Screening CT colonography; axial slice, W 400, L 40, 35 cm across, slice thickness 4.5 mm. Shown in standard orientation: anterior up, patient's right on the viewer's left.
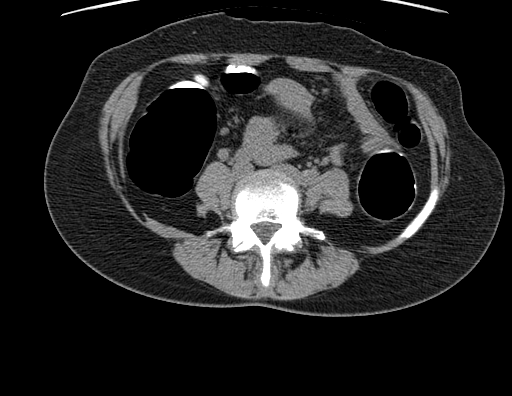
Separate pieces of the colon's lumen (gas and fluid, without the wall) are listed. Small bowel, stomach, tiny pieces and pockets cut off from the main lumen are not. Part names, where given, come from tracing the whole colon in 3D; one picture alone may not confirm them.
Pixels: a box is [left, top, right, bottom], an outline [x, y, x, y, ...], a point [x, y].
The fluid lies against the anterior wall of the bowel, so the patient is prone.
The slice lies at the top of the iliac crests. The open lumen of the colon shows in 2 places.
1. Ascending colon near the cecum, on the patient's right: [129, 82, 214, 196]; 4.7 cm wide; under 5% fluid, tagged bright, near 960 HU, up to 5 mm deep, fluid at [170, 82, 202, 89].
2. Descending colon near the sigmoid colon, on the patient's left: [360, 154, 413, 217]; 3.7 cm wide; gas, with bright residue at its wall.
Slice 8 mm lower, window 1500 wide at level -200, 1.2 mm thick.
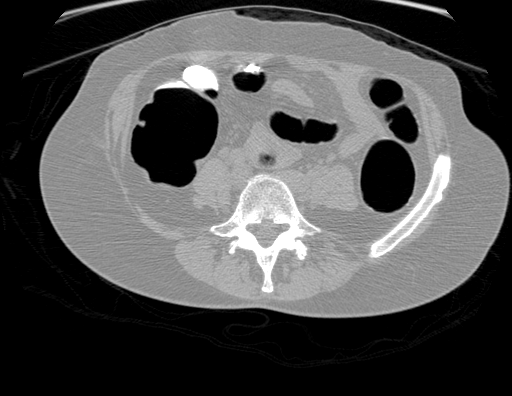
The open lumen of the colon shows in 3 places.
1. Ascending colon near the cecum, on the patient's right: outline [192, 65, 195, 87, 191, 92, 213, 106, 217, 117, 215, 137, 206, 154, 192, 161, 195, 173, 189, 182, 178, 186, 154, 181, 132, 154, 133, 131, 137, 125, 146, 125, 140, 113, 154, 101, 157, 87, 179, 81, 184, 70]; 4.8 cm wide; 5% of it is fluid, tagged (1360 HU), fluid at [157, 65, 195, 91].
2. Cecum near the ascending colon, on the patient's right: [202, 66, 217, 97]; 1.1 cm wide; about 85% fluid, tagged bright, near 1190 HU, up to 18 mm deep, fluid at [202, 66, 217, 91].
3. Junction of the sigmoid and descending colon, on the patient's left: [361, 141, 414, 211]; 3.6 cm wide; gas only.
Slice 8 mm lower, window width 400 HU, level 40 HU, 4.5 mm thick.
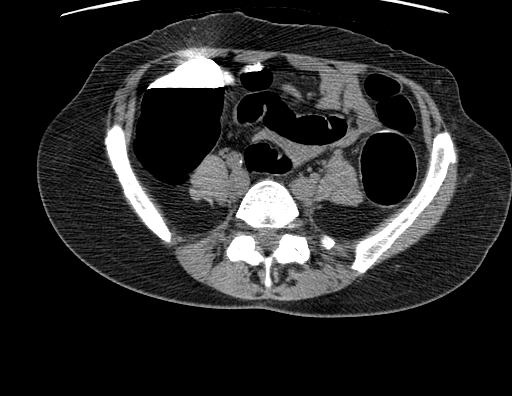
Colon lumen: 2 pieces.
1. Ascending colon near the cecum, on the patient's right: [136, 59, 223, 181]; 4.7 cm wide; fluid fills about 20%, tagged bright, near 1470 HU, up to 22 mm deep, fluid at [148, 59, 222, 90].
2. Junction of the sigmoid and descending colon, on the patient's left: [362, 134, 414, 202]; 3.6 cm wide; gas-filled, no fluid.